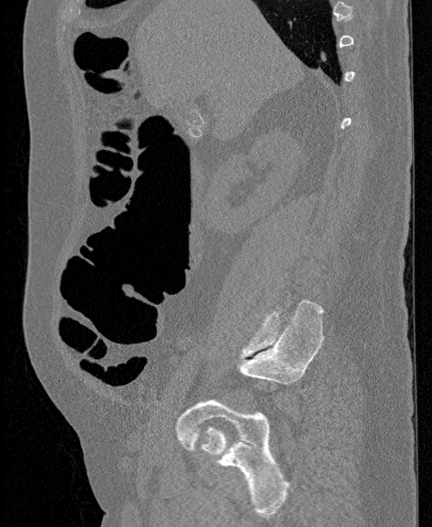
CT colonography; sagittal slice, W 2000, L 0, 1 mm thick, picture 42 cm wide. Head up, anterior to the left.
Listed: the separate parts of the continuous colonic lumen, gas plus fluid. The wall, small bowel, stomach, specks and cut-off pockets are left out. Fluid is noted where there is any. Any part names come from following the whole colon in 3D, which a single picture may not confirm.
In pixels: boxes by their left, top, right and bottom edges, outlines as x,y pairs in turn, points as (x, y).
Position: supine (face up), as the fluid layers on the posterior side.
The plane lies 6 cm right of the midline. 4 separate pieces of colon lumen.
1. Loop of colon: outline (153,116,166,120,200,160,206,210,191,225,203,235,203,251,201,258,188,260,183,287,164,290,158,303,130,283,121,284,127,297,156,309,155,335,115,342,68,303,61,279,72,257,95,265,80,249,92,252,88,238,108,226,115,229,116,216,128,210,144,172,138,157,147,147,139,147,139,128); 7.9 cm wide; fluid fills about 10%, not tagged, about 20 HU, up to 19 mm deep, fluid at (l=188, t=151, r=206, b=259).
2. Loop of colon: outline (86,32,100,39,120,38,127,44,127,54,117,68,106,69,98,74,102,79,116,81,119,90,102,92,94,88,88,83,85,74,87,71,95,72,92,69,82,69,77,64,74,46,79,36); 3.3 cm wide.
3. Loop of colon: (l=90, t=150, r=132, b=206); 2.8 cm wide.
4. Loop of colon: (l=102, t=131, r=129, b=153); 1.6 cm wide.